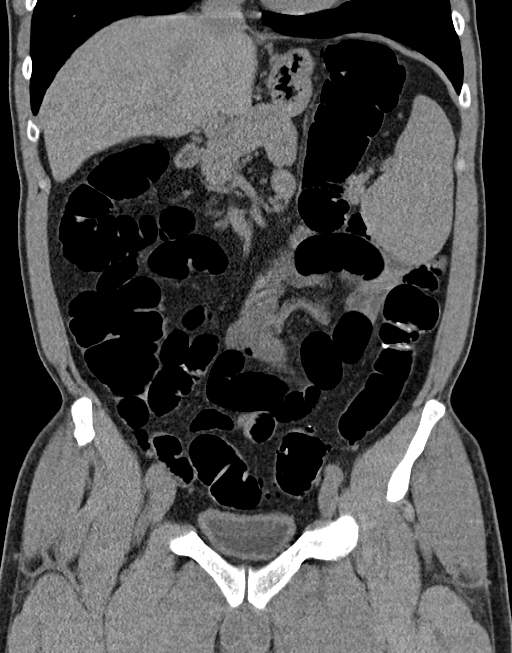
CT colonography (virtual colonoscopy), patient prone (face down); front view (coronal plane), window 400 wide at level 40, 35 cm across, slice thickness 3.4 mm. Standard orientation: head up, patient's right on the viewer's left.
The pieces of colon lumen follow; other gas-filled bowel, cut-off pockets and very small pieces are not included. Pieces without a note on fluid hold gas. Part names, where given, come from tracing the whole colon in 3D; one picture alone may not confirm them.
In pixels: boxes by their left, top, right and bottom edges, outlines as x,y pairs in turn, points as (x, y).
Colon lumen: 15 pieces.
1. Transverse colon, on the patient's right: (l=61, t=216, r=137, b=269); 2.0 cm wide.
2. Transverse colon, on the patient's right: (l=68, t=186, r=109, b=215); 1.8 cm wide.
3. Cecum, on the patient's right: (l=71, t=280, r=161, b=390); 3.5 cm wide.
4. Transverse colon running into the right colic (hepatic) flexure, on the patient's right: outline (144,145,162,150,166,154,166,159,163,168,153,179,130,158,126,158,145,179,147,185,143,190,129,196,121,193,119,198,116,198,90,182,91,174,95,173,105,161,120,154,124,156,125,153); 2.5 cm wide.
5. Transverse colon, on the patient's right: (l=142, t=220, r=155, b=238); 0.8 cm wide.
6. Transverse colon, on the patient's right: (l=162, t=209, r=191, b=235); 1.7 cm wide.
7. Sigmoid colon, on the patient's right: outline (201,437,219,439,224,442,231,451,230,458,223,463,208,483,199,476,199,469,193,461,191,454,193,442); 2.4 cm wide.
8. Sigmoid colon, near the midline: outline (236,461,239,461,244,467,240,475,240,483,245,484,251,477,256,483,258,493,257,500,251,505,244,507,234,505,233,503,222,502,212,493,214,484,222,478); 1.8 cm wide.
9. Sigmoid colon, on the patient's left: (l=277, t=434, r=324, b=492); 2.2 cm wide.
10. Descending colon, on the patient's left: (l=299, t=191, r=347, b=230); 2.2 cm wide.
11. Descending colon running into the left colic (splenic) flexure, on the patient's left: outline (352,41,375,43,391,51,403,74,399,90,394,91,396,102,387,110,376,101,371,104,381,114,381,120,372,135,366,132,363,136,367,141,344,176,337,180,306,176,310,130,319,106,327,105,322,101,324,85,333,82,333,75,344,78,349,74,346,63,340,69,327,66,326,49); 3.8 cm wide.
12. Sigmoid colon, on the patient's left: outline (374,374,397,380,401,384,399,390,383,416,375,424,369,428,364,427,363,433,357,438,346,437,341,431,340,421,360,394,368,391,369,380); 2.1 cm wide.
13. Sigmoid colon, on the patient's left: (l=376, t=350, r=408, b=379); 1.5 cm wide.
14. Sigmoid colon, on the patient's left: (l=381, t=325, r=407, b=342); 1.1 cm wide.
15. Sigmoid colon, on the patient's left: (l=384, t=286, r=437, b=327); 2.1 cm wide.